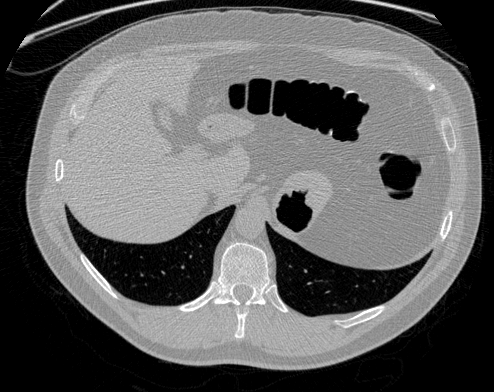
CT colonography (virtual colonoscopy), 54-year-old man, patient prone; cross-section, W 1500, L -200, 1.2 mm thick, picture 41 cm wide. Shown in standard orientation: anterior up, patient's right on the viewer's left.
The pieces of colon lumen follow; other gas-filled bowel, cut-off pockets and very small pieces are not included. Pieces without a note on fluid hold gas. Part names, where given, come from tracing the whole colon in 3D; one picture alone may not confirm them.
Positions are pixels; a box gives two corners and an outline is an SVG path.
Level: about 17 cm above the iliac crests. Colon lumen: 5 pieces.
Transverse colon, near the midline, at x1=229 y1=84 x2=244 y2=108: 1.3 cm wide. Transverse colon, near the midline, at x1=248 y1=79 x2=270 y2=113: 1.8 cm wide. Transverse colon, on the patient's left, at outline M296 80L317 85L324 83L329 90L340 88L343 99L349 94H356V100L368 106L355 129L356 138L336 139L332 127L323 133L318 127L311 128L295 122L285 111L281 115L274 114L276 82L291 83Z: 3.6 cm wide, gas-filled; some tagged residue lies along the wall. Descending colon, on the patient's left, at x1=380 y1=154 x2=420 y2=190: 2.7 cm wide. Descending colon, on the patient's left, at x1=390 y1=192 x2=411 y2=198: 0.5 cm wide.
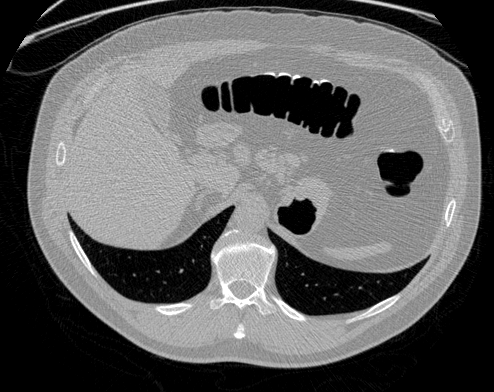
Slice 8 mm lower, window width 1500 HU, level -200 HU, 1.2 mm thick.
The open lumen of the colon shows in 4 places.
Transverse colon near the right colic (hepatic) flexure, on the patient's right, at x1=202 y1=87 x2=218 y2=110: 1.3 cm wide. Transverse colon, near the midline, at x1=221 y1=82 x2=230 y2=111: 0.7 cm wide. Transverse colon, on the patient's left, at outline M264 72L308 78L310 88L329 83L332 95L340 87L346 91L345 108L350 96L356 95L359 103L350 119L351 132L337 136L341 123L338 121L332 133L324 136L321 125L317 132H311L308 124L303 126L302 119L299 124L288 120V110L283 118L273 112L260 114L254 111L251 102L248 111L238 112L234 107L233 81L261 76Z: 3.4 cm wide, under 5% fluid, tagged (430 HU), up to 6 mm deep, fluid at x1=267 y1=72 x2=286 y2=78 and x1=288 y1=74 x2=300 y2=80. Descending colon, on the patient's left, at x1=378 y1=151 x2=422 y2=195: 2.5 cm wide.
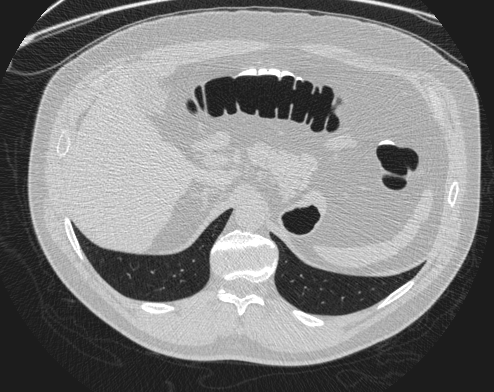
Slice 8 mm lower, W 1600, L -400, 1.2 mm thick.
Colon lumen: 4 pieces.
Transverse colon near the right colic (hepatic) flexure, on the patient's right, at x1=195 y1=87 x2=203 y2=107: 0.5 cm wide. Transverse colon, near the midline, at outline M249 69L287 71L292 74L293 90L297 88L295 77H299L302 83L311 84L312 95L316 88L319 94L324 86L330 88V111L338 125L333 130L327 129L331 114L328 113L323 128L313 130L314 118L307 123V111L301 121L291 118L292 102L286 118L278 117L276 106L273 117L261 116L257 108L248 113L236 100L235 112L228 113L224 107L220 115L210 114L206 83Z: 3.3 cm wide, fluid fills about 10%, contrast-tagged, about 860 HU, fluid at x1=226 y1=69 x2=292 y2=80. Descending colon, on the patient's left, at x1=377 y1=145 x2=417 y2=174: 2.0 cm wide, gas, with bright residue at its wall. Descending colon, on the patient's left, at x1=383 y1=177 x2=405 y2=189: 1.0 cm wide.